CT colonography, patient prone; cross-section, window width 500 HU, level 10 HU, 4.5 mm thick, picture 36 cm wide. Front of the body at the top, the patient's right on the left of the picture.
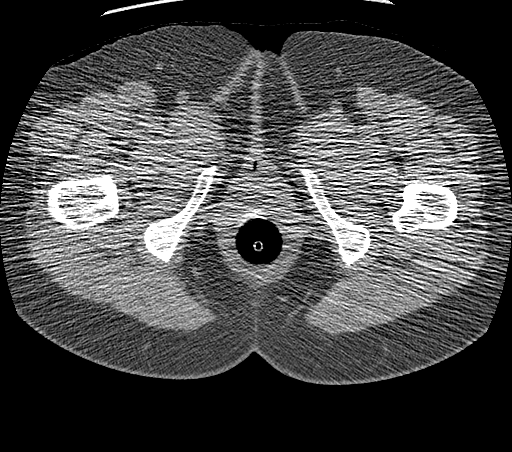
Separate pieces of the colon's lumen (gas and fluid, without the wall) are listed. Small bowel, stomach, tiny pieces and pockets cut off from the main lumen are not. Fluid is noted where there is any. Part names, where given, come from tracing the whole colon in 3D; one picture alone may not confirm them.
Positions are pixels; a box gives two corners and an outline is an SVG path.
The slice lies about 18 cm below the iliac crests. One piece of colon lumen.
1. Rectum, near the midline: outline M256 221L272 225L277 231L276 233L279 234V236L272 237L279 238L280 244L276 255L269 258V260L254 261L243 255L238 247L239 244L237 242L241 239L238 235L240 231L244 229L243 226Z; 2.4 cm wide; gas-filled; some tagged residue lies along the wall.
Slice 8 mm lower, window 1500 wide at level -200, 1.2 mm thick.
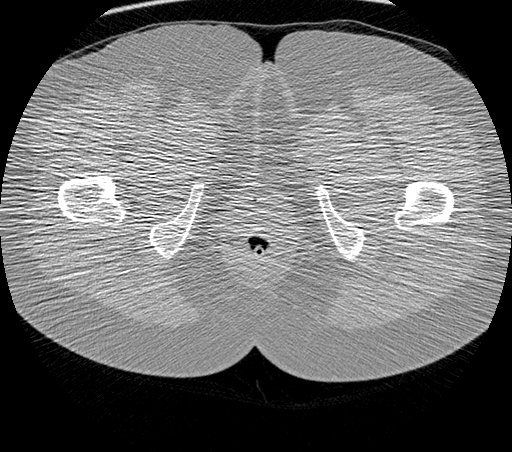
One piece of colon lumen.
1. Rectum, near the midline: x1=249 y1=237 x2=267 y2=249; 0.5 cm wide; gas, with bright residue at its wall.